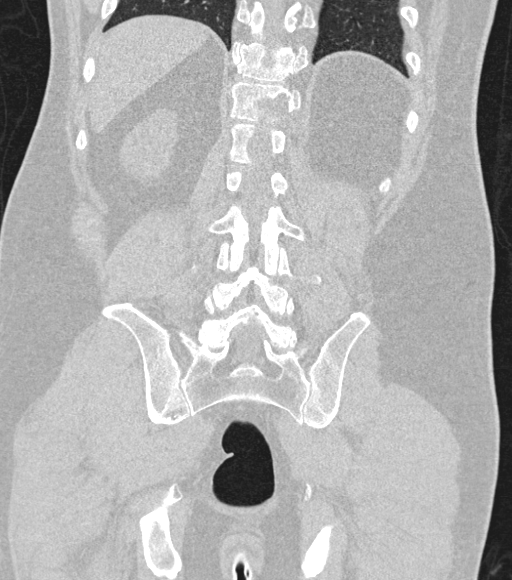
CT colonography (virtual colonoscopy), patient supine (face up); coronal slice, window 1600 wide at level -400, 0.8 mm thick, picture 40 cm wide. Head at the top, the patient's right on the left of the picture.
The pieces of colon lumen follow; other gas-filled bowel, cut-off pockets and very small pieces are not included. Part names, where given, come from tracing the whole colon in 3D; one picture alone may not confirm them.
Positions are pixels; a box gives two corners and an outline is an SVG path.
The open lumen of the colon shows in one place.
1. Rectum near the sigmoid colon, near the midline: x1=213 y1=423 x2=273 y2=505; 4.1 cm wide; no fluid.